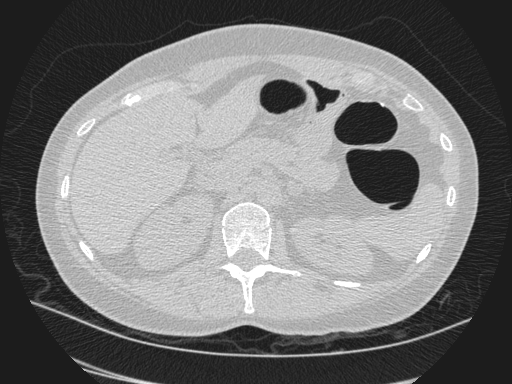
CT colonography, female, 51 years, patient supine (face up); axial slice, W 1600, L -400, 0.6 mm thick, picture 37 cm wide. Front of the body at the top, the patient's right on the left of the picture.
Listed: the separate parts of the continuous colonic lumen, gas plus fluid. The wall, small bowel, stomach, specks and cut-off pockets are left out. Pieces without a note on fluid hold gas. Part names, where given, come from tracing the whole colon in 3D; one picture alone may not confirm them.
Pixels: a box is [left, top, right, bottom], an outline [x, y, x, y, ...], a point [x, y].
Level: about 13 cm above the iliac crests. Colon lumen: 3 pieces.
Transverse colon, near the midline, at [261, 80, 305, 112]: 2.3 cm wide. Left colic (splenic) flexure, on the patient's left, at [334, 102, 396, 144]: 3.0 cm wide. Descending colon near the left colic (splenic) flexure, on the patient's left, at [347, 150, 418, 209]: 3.7 cm wide.
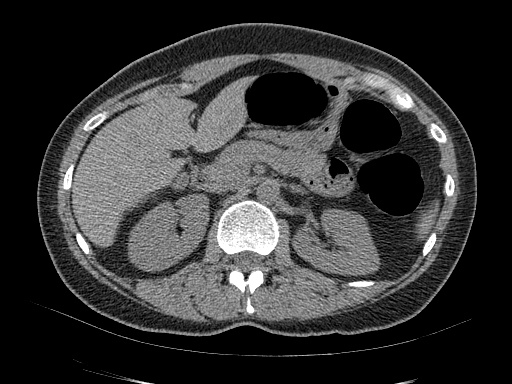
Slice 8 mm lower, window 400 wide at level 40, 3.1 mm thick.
3 separate pieces of colon lumen.
Transverse colon, on the patient's left, at [248, 74, 323, 123]: 3.6 cm wide. Transverse colon near the left colic (splenic) flexure, on the patient's left, at [341, 101, 399, 150]: 3.5 cm wide. Descending colon near the left colic (splenic) flexure, on the patient's left, at [359, 155, 421, 214]: 3.7 cm wide.
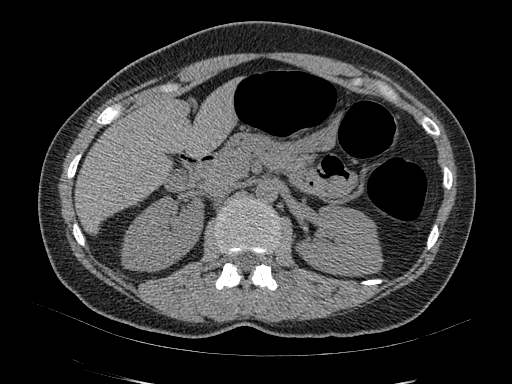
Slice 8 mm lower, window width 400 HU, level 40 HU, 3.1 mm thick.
The open lumen of the colon shows in 3 places.
Transverse colon, on the patient's left, at [236, 72, 335, 134]: 4.4 cm wide. Transverse colon near the left colic (splenic) flexure, on the patient's left, at [339, 102, 393, 156]: 3.6 cm wide. Descending colon near the left colic (splenic) flexure, on the patient's left, at [368, 159, 425, 218]: 3.7 cm wide.